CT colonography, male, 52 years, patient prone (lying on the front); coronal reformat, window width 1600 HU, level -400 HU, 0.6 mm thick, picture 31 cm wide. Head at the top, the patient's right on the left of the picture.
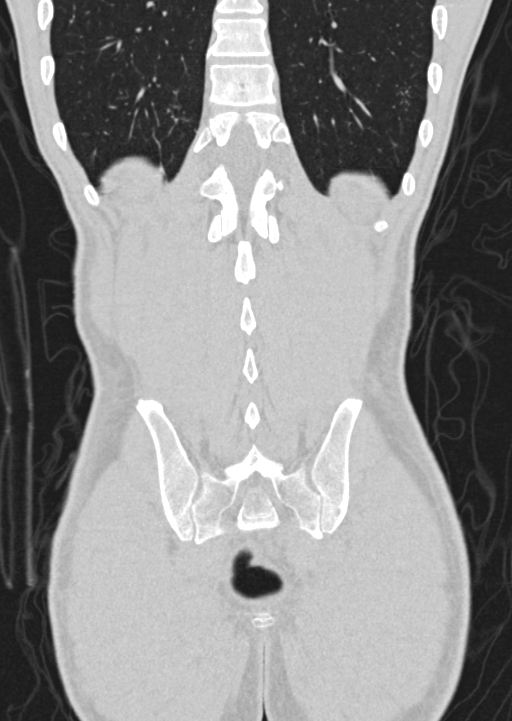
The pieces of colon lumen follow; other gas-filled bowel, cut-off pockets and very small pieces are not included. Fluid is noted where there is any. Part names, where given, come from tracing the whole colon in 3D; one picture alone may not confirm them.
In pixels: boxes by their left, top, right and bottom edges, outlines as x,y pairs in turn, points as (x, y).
Colon lumen: one piece.
1. Rectum, near the midline: outline (242,555,248,555,249,557,246,562,247,567,259,567,275,575,280,581,279,587,276,590,255,596,243,594,237,590,234,584,236,574,235,565,237,558); 1.8 cm wide.